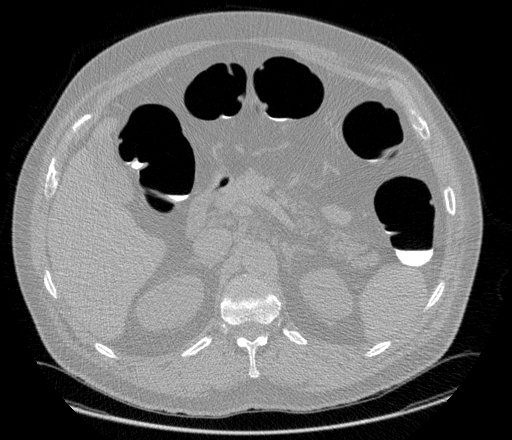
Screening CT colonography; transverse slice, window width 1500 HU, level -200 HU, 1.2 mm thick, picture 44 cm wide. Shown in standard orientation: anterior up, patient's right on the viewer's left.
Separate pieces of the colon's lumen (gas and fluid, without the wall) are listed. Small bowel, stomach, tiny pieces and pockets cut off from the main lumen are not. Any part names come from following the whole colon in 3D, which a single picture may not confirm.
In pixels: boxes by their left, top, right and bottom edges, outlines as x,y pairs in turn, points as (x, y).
The fluid lies against the back wall of the bowel, so the patient is supine (lying on the back).
Level: about 13 cm above the top of the iliac crests. The open lumen of the colon shows in 6 places.
Loop of colon, on the patient's right, at (l=119, t=104, r=194, b=200): 4.8 cm wide, fluid fills about 5%, tagged (840 HU), up to 10 mm deep, fluid at (l=126, t=157, r=143, b=168) and (l=169, t=193, r=188, b=200). Loop of colon, on the patient's right, at outline (147,195,161,199,172,205,170,209,166,211,158,210,154,208,148,201): 0.9 cm wide, gas-filled, no fluid. Loop of colon, on the patient's right, at (l=185, t=64, r=245, b=119): 3.9 cm wide, gas-filled, no fluid. Loop of colon, on the patient's left, at (l=254, t=57, r=322, b=118): 4.6 cm wide, gas, with bright residue at its wall. Loop of colon, on the patient's left, at (l=343, t=102, r=402, b=158): 4.3 cm wide, filled with gas. Loop of colon, on the patient's left, at (l=374, t=177, r=433, b=266): 4.5 cm wide, 15% of it is fluid, tagged (980 HU), up to 17 mm deep, fluid at (l=396, t=247, r=432, b=266).